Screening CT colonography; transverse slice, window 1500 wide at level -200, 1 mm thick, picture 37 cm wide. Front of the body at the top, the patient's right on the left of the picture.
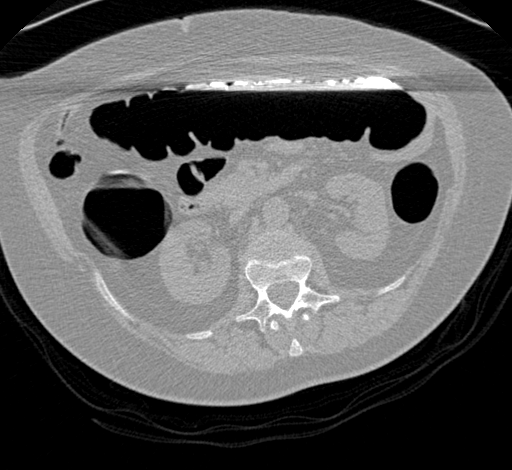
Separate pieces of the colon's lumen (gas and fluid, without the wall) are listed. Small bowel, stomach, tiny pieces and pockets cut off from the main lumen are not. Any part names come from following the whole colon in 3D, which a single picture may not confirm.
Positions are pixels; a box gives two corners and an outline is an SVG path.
The fluid lies against the front wall of the bowel, so the patient is prone (lying on the front).
The slice lies about 10 cm above the top of the iliac crests. 3 separate pieces of colon lumen.
1. Loop of colon, on the patient's right: x1=84 y1=188 x2=164 y2=258; 4.3 cm wide; gas only.
2. Loop of colon, across the midline: x1=90 y1=76 x2=425 y2=159; 4.3 cm wide; 15% of it is fluid, contrast-tagged, about 400 HU, up to 14 mm deep, fluid at x1=184 y1=76 x2=402 y2=94.
3. Loop of colon, on the patient's left: x1=392 y1=163 x2=437 y2=222; 3.2 cm wide; gas-filled, no fluid.